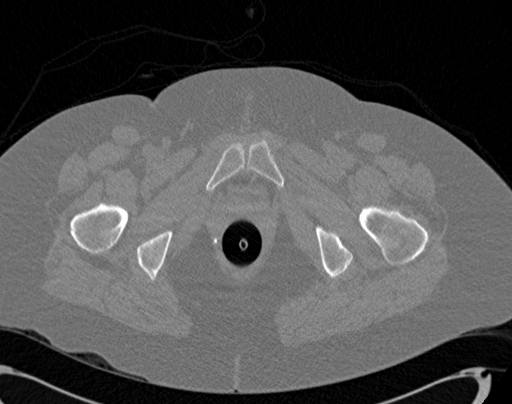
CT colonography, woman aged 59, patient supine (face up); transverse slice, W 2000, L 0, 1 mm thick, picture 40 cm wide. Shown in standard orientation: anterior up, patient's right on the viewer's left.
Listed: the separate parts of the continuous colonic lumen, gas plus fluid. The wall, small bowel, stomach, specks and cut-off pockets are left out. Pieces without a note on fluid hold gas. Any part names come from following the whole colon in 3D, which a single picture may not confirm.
Positions are pixels; a box gives two corners and an outline is an SVG path.
The slice lies about 18 cm below the iliac crests. Colon lumen: one piece.
1. Rectum, near the midline: x1=222 y1=222 x2=260 y2=263; 2.9 cm wide.